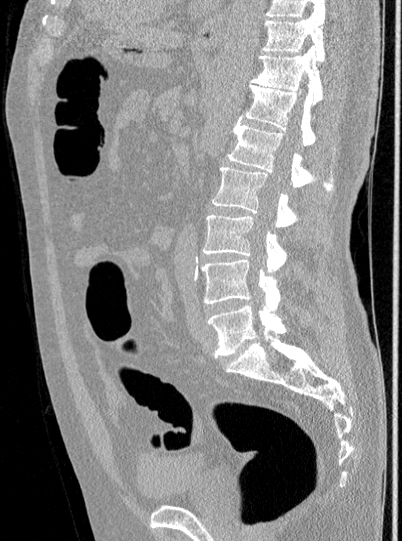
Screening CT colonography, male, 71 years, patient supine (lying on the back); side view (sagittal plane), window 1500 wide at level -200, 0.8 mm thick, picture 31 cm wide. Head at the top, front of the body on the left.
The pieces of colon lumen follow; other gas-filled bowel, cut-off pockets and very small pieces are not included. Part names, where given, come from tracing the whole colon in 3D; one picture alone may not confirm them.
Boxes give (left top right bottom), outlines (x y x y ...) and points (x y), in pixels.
The plane lies 1 cm left of the midline. The open lumen of the colon shows in 4 places.
1. Transverse colon: (54 57 106 175); 3.3 cm wide; gas only.
2. Sigmoid colon: (86 262 130 340); 3.1 cm wide; no fluid.
3. Sigmoid colon: outline (123 369 158 378 162 383 172 385 181 394 191 410 191 419 196 420 199 429 190 432 188 445 167 449 164 443 164 435 167 432 184 434 187 430 181 425 174 426 162 419 156 409 139 404 130 395 121 378); 2.4 cm wide; a little fluid, up to 7 mm deep, fluid at (191 420 199 431).
4. Rectum near the sigmoid colon: outline (225 403 281 414 293 421 313 445 314 488 272 520 251 524 242 520 245 499 240 475 259 452 236 450 221 431 214 410); 5.0 cm wide; filled with gas.